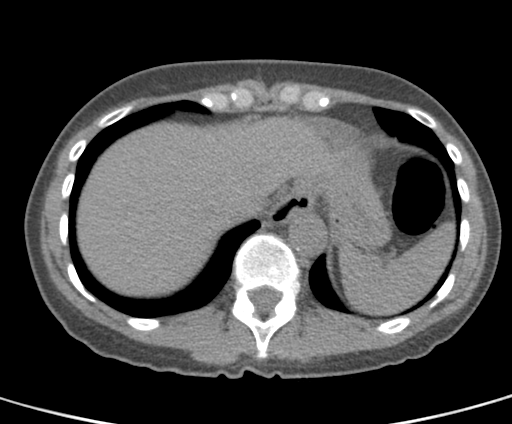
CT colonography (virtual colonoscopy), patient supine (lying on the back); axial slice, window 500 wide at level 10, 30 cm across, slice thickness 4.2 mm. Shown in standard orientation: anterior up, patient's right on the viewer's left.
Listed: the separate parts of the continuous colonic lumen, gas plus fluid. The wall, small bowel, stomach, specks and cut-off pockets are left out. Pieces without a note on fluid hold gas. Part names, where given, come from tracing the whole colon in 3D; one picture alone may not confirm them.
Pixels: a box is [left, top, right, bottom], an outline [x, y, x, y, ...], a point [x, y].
The slice lies about 18 cm above the top of the iliac crests. The open lumen of the colon shows in one place.
1. Left colic (splenic) flexure, on the patient's left: [394, 161, 442, 231]; 2.7 cm wide.
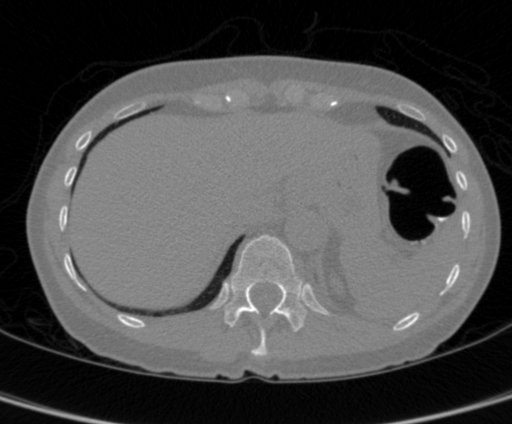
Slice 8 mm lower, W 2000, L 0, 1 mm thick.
Colon lumen: one piece.
1. Left colic (splenic) flexure, on the patient's left: [387, 147, 454, 239]; 2.6 cm wide.
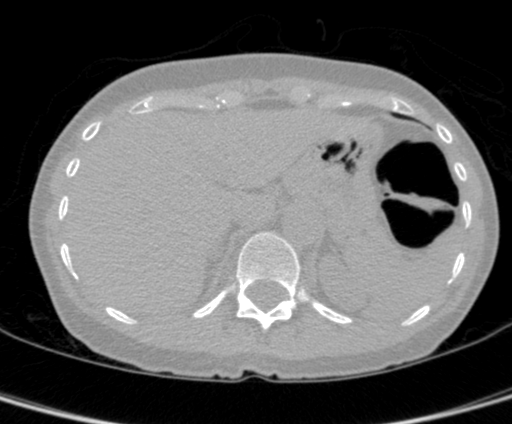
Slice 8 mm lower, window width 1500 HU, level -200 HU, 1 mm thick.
2 separate pieces of colon lumen.
1. Left colic (splenic) flexure, on the patient's left: outline [404, 142, 430, 143, 439, 150, 456, 188, 455, 205, 445, 199, 421, 195, 415, 191, 394, 190, 387, 178, 379, 179, 379, 162]; 2.9 cm wide.
2. Left colic (splenic) flexure, on the patient's left: outline [387, 200, 404, 203, 429, 216, 435, 212, 451, 212, 453, 215, 451, 221, 429, 242, 420, 246, 410, 246, 396, 238, 382, 206, 383, 202]; 2.2 cm wide.